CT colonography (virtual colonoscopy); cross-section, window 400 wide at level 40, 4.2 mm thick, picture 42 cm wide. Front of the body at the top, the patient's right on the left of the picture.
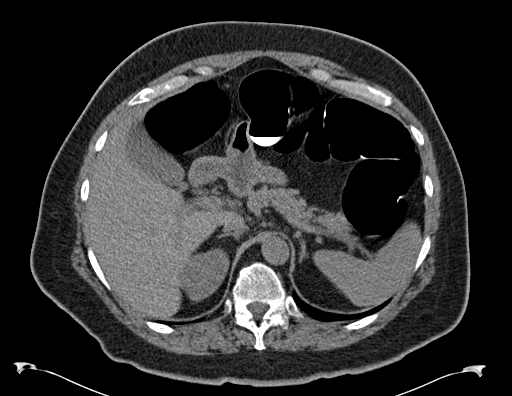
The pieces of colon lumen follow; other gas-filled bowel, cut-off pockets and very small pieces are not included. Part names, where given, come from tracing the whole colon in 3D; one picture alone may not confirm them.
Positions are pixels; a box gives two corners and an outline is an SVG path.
Patient supine (lying on the back): fluid settles along the back wall.
The slice lies about 16 cm above the top of the iliac crests. 4 separate pieces of colon lumen.
1. Transverse colon, on the patient's right: outline M203 83L227 102V111L221 122L200 141L182 149H174L154 137L146 121L150 112Z; 4.2 cm wide; filled with gas.
2. Transverse colon, near the midline: x1=240 y1=71 x2=287 y2=145; 3.6 cm wide; 10% of it is fluid, tagged bright, near 990 HU, up to 9 mm deep, fluid at x1=251 y1=135 x2=278 y2=145.
3. Transverse colon, on the patient's left: x1=299 y1=80 x2=315 y2=105; 1.3 cm wide; gas only.
4. Descending colon running into the left colic (splenic) flexure, on the patient's left: outline M337 100L355 101L391 117L411 141L418 168L394 200L397 205L402 201L404 210L389 230H360L345 212L344 192L360 163L401 162L402 157L366 156L360 151L355 158L341 159L332 154L328 139L327 154L323 157L314 158L308 151L316 111H322L323 132L327 108Z; 4.2 cm wide; gas, with bright residue at its wall.